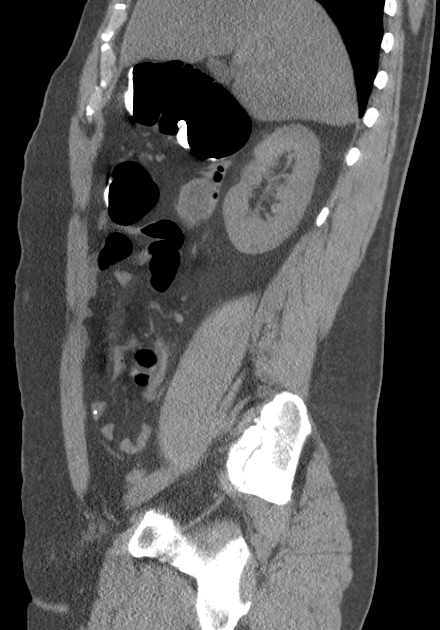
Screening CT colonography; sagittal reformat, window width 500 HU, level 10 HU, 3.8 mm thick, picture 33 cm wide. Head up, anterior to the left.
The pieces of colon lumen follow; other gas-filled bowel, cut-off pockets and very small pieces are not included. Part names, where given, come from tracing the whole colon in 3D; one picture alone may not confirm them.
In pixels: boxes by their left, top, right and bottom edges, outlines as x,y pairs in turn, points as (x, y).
The fluid lies against the anterior wall of the bowel, so the patient is prone (face down).
The plane lies 6 cm right of the midline. 2 separate pieces of colon lumen.
Colon at (l=104, t=164, r=157, b=224): 3.3 cm wide, fluid fills about 5%, tagged bright, near 250 HU, up to 7 mm deep, fluid at (l=104, t=180, r=112, b=206). Colon at outline (170,62,180,63,182,72,189,65,191,73,203,74,211,85,217,84,237,103,250,125,246,139,237,149,220,156,198,156,192,147,186,148,177,139,181,129,177,123,185,121,184,118,175,121,175,132,164,132,164,109,152,124,137,119,127,108,124,94,130,70,141,64): 4.8 cm wide, about 10% fluid, tagged bright, near 660 HU, up to 9 mm deep, fluid at (l=124, t=72, r=135, b=113) and (l=177, t=121, r=192, b=148).